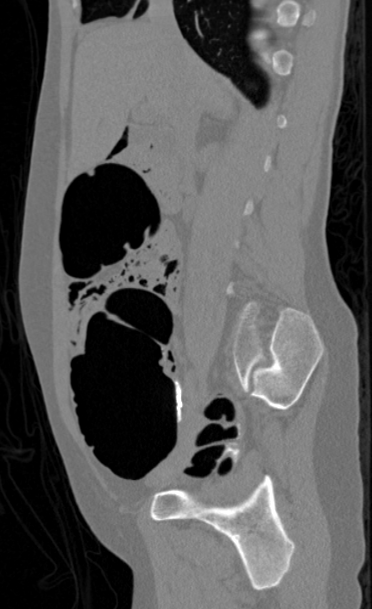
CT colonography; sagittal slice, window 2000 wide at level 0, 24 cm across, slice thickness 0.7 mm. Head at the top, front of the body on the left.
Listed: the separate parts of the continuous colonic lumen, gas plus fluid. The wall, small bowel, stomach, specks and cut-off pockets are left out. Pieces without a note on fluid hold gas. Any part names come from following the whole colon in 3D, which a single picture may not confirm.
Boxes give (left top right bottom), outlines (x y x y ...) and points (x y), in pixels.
The fluid lies against the back wall of the bowel, so the patient is supine (lying on the back).
The plane lies 4 cm right of the midline. The open lumen of the colon shows in 2 places.
1. Transverse colon running into the right colic (hepatic) flexure: (60 164 159 277); 5.0 cm wide.
2. Cecum: (71 288 182 479); 6.6 cm wide; a little fluid, contrast-tagged, about 810 HU, up to 8 mm deep, fluid at (171 378 182 433).